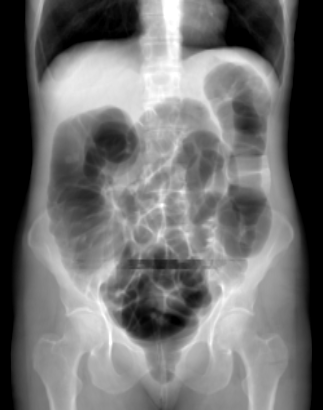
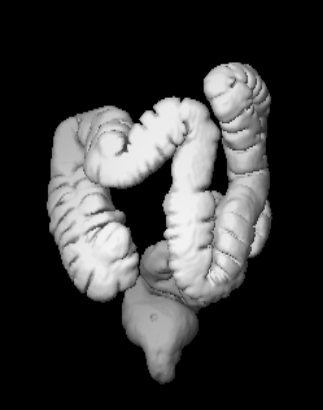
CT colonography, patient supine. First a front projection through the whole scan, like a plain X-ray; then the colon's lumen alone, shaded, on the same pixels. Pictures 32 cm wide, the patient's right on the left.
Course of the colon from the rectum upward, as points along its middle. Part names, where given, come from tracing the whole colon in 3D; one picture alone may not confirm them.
Boxes give (left top right bottom), outlines (x y x y ...) and points (x y), in pixels.
Rectum: (167 374) -> (174 338) -> (160 320) -> (143 313).
Upper rectum or lowest sigmoid colon: (143 313) -> (160 290) -> (187 295).
Sigmoid colon: (187 295) -> (157 276) -> (165 252) -> (186 271) -> (201 298) -> (195 278) -> (207 249) -> (199 216) -> (226 218) -> (228 234).
Sigmoid-descending junction: (228 234) -> (253 239) -> (253 209) -> (247 197).
Descending colon: (247 197) -> (242 159) -> (252 128) -> (254 101).
Splenic flexure: (254 101) -> (235 78) -> (223 97).
Transverse colon: (223 97) -> (240 123) -> (252 157) -> (260 185) -> (241 205) -> (231 236) -> (223 274) -> (191 276) -> (188 238) -> (187 198) -> (195 159) -> (195 121) -> (162 130) -> (141 162) -> (110 156) -> (114 140).
Hepatic flexure: (114 140) -> (97 129) -> (72 154).
Ascending colon: (72 154) -> (76 191) -> (80 206).
Upper cecum or lowest ascending colon: (80 206) -> (91 231).
Cecum: (91 231) -> (107 263).
The colon measures 165 cm along its middle. It holds 1,900 mL of gas and 70 mL of fluid. Most fluid lies in the transverse colon (50 mL). Widest in the rectum, 4.5 cm. The splenic flexure is 12 cm and the hepatic flexure 7 cm above the iliac crests. The transverse colon reaches down to 8 cm below the iliac crests.